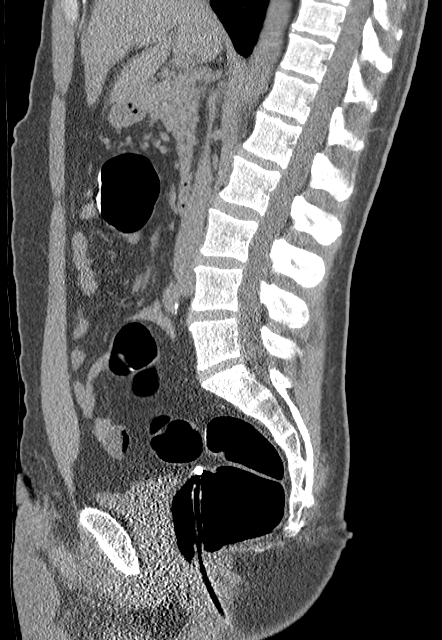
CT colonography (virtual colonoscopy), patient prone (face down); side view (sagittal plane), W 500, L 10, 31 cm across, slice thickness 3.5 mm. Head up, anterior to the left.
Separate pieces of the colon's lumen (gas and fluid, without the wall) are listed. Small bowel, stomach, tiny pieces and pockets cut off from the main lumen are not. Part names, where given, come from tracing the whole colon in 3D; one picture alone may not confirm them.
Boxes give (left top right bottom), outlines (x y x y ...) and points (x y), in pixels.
The plane lies in the midline. The open lumen of the colon shows in 9 places.
1. Transverse colon: (97 155 158 231); 4.2 cm wide; about 5% fluid, tagged (540 HU), up to 4 mm deep, fluid at (97 173 102 209).
2. Sigmoid colon: (111 355 124 373); 0.6 cm wide; gas only.
3. Sigmoid colon: (114 324 155 367); 2.2 cm wide; filled with gas.
4. Sigmoid colon: (136 371 155 393); 1.3 cm wide; gas-filled, no fluid.
5. Sigmoid colon: (158 421 201 461); 2.3 cm wide; filled with gas.
6. Rectum: outline (192 477 195 479 197 478 198 483 193 482 190 485 191 488 188 495 194 535 194 540 193 539 191 543 192 553 189 560 181 549 183 548 183 544 181 544 181 547 179 544 179 537 175 528 176 521 173 502 177 493); 1.3 cm wide; gas only.
7. Rectum: (202 467 283 550); 4.7 cm wide; gas only.
8. Loop of colon: (203 572 219 608); 0.3 cm wide; gas-filled; some tagged residue lies along the wall.
9. Upper rectum or lowest sigmoid colon: outline (219 418 242 421 258 432 276 452 282 468 281 477 229 459 227 448 213 451 208 446 208 424); 2.5 cm wide; no fluid.